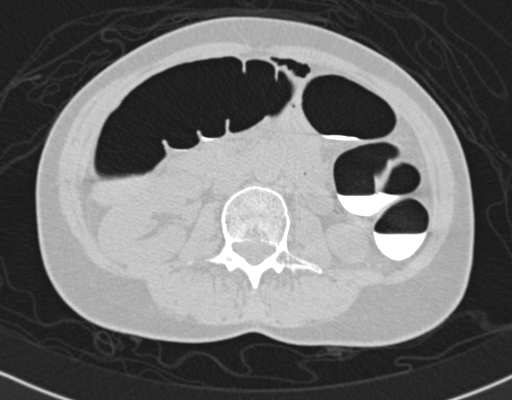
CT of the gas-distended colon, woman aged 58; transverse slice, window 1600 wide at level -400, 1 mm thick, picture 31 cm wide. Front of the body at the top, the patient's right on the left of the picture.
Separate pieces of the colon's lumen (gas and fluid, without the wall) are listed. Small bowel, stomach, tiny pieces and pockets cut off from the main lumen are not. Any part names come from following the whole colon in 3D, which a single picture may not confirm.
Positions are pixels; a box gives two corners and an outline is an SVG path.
Patient supine (face up): fluid settles along the back wall.
Level: about 5 cm above the iliac crests. Colon lumen: 4 pieces.
| Part | Side | Place | Width | Content |
| --- | --- | --- | --- | --- |
| loop of colon | on the patient's right | outline M225 57L239 60L244 74L248 61L270 64L276 82L279 72L289 82V99L278 112L265 114L237 131L230 130L228 117L219 136H205L197 129L198 141L190 147H173L163 138L160 142L164 155L144 172L105 174L97 170L96 151L102 129L135 88L175 66Z | 4.2 cm | gas-filled, no fluid |
| loop of colon | on the patient's left | x1=303 y1=75 x2=394 y2=139 | 3.7 cm | a little fluid, tagged bright, near 1220 HU, up to 4 mm deep, fluid at x1=322 y1=134 x2=351 y2=139 |
| loop of colon | on the patient's left | outline M378 143L391 145L396 154L388 157L381 169L373 173V193L377 197L383 194L393 169L402 164L416 170L418 183L411 191L396 193L393 199L371 214L353 213L344 207L339 198L335 163L347 151Z | 2.4 cm | fluid fills about 25%, contrast-tagged, about 1560 HU, up to 15 mm deep, fluid at x1=339 y1=192 x2=395 y2=215 |
| loop of colon | on the patient's left | x1=375 y1=199 x2=427 y2=259 | 2.8 cm | about 45% fluid, tagged bright, near 1420 HU, up to 18 mm deep, fluid at x1=375 y1=231 x2=424 y2=259 |
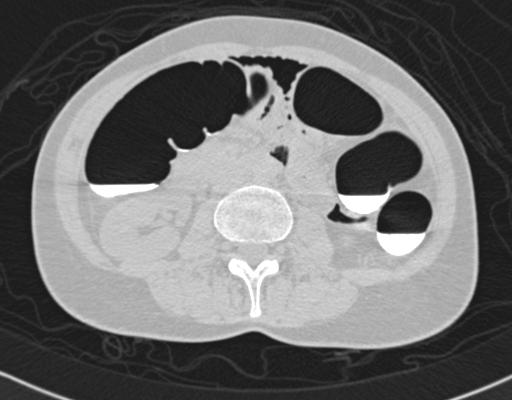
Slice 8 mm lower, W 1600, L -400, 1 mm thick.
The open lumen of the colon shows in 5 places.
| Part | Side | Place | Width | Content |
| --- | --- | --- | --- | --- |
| loop of colon | on the patient's right | outline M206 61L221 66L229 62L242 72L250 107L242 113L233 112L220 129L211 132L203 126L204 138L194 147H180L168 137L166 142L175 156L168 161V172L157 186L112 196L96 193L87 177L86 158L92 139L109 112L133 88L156 73L184 63L202 65Z | 4.8 cm | fluid fills about 5%, contrast-tagged, about 890 HU, up to 9 mm deep, fluid at x1=90 y1=182 x2=157 y2=196 |
| loop of colon | near the midline | x1=251 y1=74 x2=266 y2=100 | 0.8 cm | gas-filled, no fluid |
| loop of colon | on the patient's left | x1=294 y1=67 x2=381 y2=134 | 3.5 cm | gas only |
| loop of colon | on the patient's left | x1=336 y1=132 x2=421 y2=213 | 3.2 cm | about 15% fluid, contrast-tagged, about 1640 HU, up to 13 mm deep, fluid at x1=340 y1=193 x2=386 y2=213 |
| loop of colon | on the patient's left | x1=377 y1=192 x2=431 y2=254 | 3.0 cm | 30% of it is fluid, tagged bright, near 1440 HU, up to 15 mm deep, fluid at x1=378 y1=231 x2=424 y2=254 |
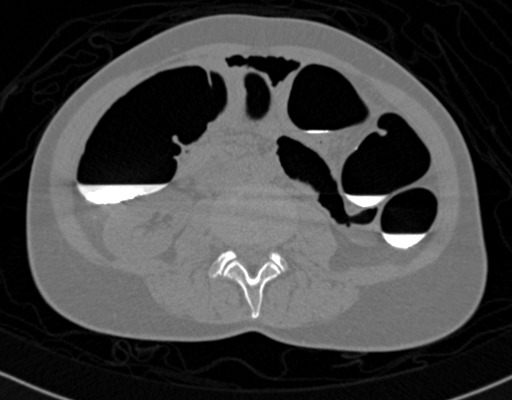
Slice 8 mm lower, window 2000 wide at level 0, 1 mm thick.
Colon lumen: 4 pieces.
| Part | Side | Place | Width | Content |
| --- | --- | --- | --- | --- |
| loop of colon | on the patient's right | outline M194 66L205 72L211 88V73L221 78L225 103L196 139L183 143L175 133L170 137L180 150L172 156L175 170L166 185L115 203L87 200L79 189L78 169L101 118L120 98L158 73Z | 5.2 cm | about 10% fluid, contrast-tagged, about 1480 HU, up to 13 mm deep, fluid at x1=79 y1=182 x2=166 y2=203 |
| loop of colon | on the patient's left | x1=288 y1=65 x2=367 y2=133 | 3.9 cm | a little fluid, tagged (650 HU), up to 3 mm deep, fluid at x1=304 y1=129 x2=331 y2=133 |
| loop of colon | on the patient's left | outline M390 113L399 116L414 132L428 152L429 163L415 180L385 193L373 205L361 206L346 196L343 168L370 134L383 137L388 133L378 126V121Z | 3.4 cm | about 10% fluid, tagged bright, near 1520 HU, up to 9 mm deep, fluid at x1=346 y1=193 x2=384 y2=206 |
| loop of colon | on the patient's left | x1=381 y1=188 x2=436 y2=248 | 2.9 cm | fluid fills about 20%, tagged (1430 HU), up to 11 mm deep, fluid at x1=383 y1=231 x2=424 y2=248 |